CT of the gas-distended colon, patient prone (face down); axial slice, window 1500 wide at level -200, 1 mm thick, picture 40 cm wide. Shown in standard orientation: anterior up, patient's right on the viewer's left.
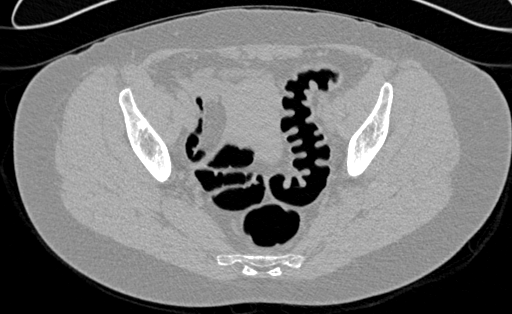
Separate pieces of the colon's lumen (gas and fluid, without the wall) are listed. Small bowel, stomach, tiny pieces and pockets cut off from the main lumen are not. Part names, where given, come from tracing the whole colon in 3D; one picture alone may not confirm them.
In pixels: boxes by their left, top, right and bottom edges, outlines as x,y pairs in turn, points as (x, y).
Level: about 10 cm below the iliac crests. Colon lumen: 2 pieces.
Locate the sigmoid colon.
Near the midline, (l=244, t=205, r=299, b=245), 3.0 cm wide, filled with gas; on the patient's left, outline (321,70,334,74,327,88,319,88,310,78,300,102,309,109,304,122,315,125,314,136,322,136,313,146,325,145,329,150,327,158,317,157,313,163,327,167,328,173,314,199,292,204,273,194,270,179,281,175,286,190,293,177,295,186,304,188,303,176,311,171,293,165,307,152,292,150,303,143,301,137,287,139,299,131,297,125,281,128,282,119,295,114,284,107,283,98,295,95,286,88,289,81), 1.5 cm wide, gas-filled, no fluid.
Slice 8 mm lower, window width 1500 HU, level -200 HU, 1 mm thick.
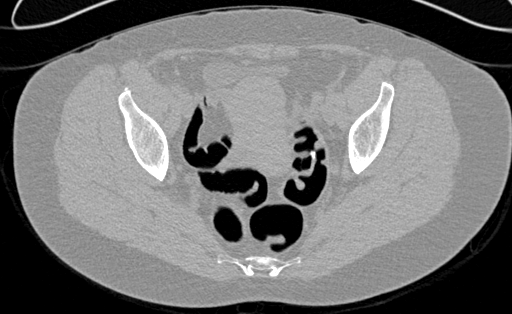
The open lumen of the colon shows in 5 places.
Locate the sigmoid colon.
Sigmoid colon near the rectum, near the midline, (l=250, t=205, r=302, b=250), 2.3 cm wide, gas-filled, no fluid; on the patient's left, outline (320,150,323,150,324,156,319,160,319,163,325,168,325,179,318,195,312,202,307,204,300,204,291,200,284,194,287,182,292,180,295,187,299,191,302,191,306,184,299,177,307,178,312,175,317,162,317,152), 1.4 cm wide, no fluid; on the patient's left, (l=293, t=156, r=310, b=170), 0.7 cm wide, gas only; on the patient's left, outline (305,128,311,129,316,139,313,142,312,149,311,148,309,150,306,148,299,151,294,148,295,145,303,143,307,139,307,137,303,134,298,136,296,136,295,134), 0.7 cm wide, gas-filled, no fluid.
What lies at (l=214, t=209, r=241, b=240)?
Rectum near the sigmoid colon, 1.7 cm wide, no fluid.
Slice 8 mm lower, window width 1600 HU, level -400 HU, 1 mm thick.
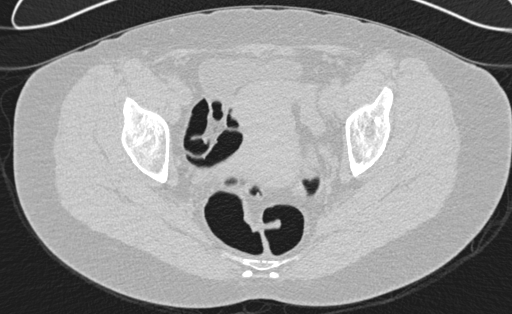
3 separate pieces of colon lumen.
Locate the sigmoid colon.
On the patient's left, (l=304, t=180, r=317, b=192), 0.6 cm wide, filled with gas.
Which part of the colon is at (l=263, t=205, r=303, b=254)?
Upper rectum or lowest sigmoid colon, 1.9 cm wide, gas-filled, no fluid.
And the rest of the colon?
Rectum near the sigmoid colon, near the midline, outline (219,192,234,195,240,201,242,220,252,233,259,234,261,252,254,254,233,247,212,231,205,216,205,207,209,199), 2.9 cm wide, no fluid.